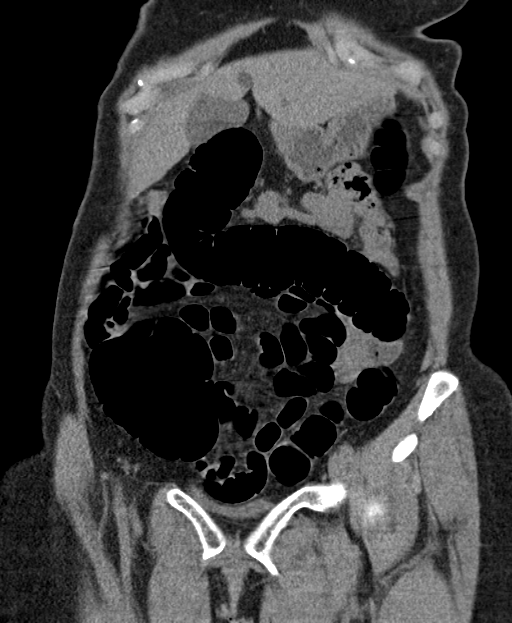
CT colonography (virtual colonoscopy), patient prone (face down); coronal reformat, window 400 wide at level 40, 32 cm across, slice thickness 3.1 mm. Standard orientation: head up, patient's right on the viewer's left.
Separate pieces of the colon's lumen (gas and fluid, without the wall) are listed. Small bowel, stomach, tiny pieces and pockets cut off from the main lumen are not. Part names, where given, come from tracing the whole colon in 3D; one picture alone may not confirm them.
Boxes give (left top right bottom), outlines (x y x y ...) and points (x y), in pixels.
Colon lumen: 7 pieces.
Cecum, on the patient's right, at (91 320 216 460): 6.0 cm wide, gas only. Transverse colon, across the midline, at outline (240 128 248 129 260 148 255 176 238 204 227 207 226 222 215 231 197 227 204 236 195 242 211 238 213 249 216 235 239 226 249 232 266 226 275 238 281 228 293 226 333 239 345 253 357 253 375 267 388 281 388 293 402 294 407 310 395 337 382 338 375 326 366 330 355 324 359 311 340 310 344 299 327 300 325 286 314 295 294 277 282 288 263 286 259 279 217 283 181 263 164 220 171 194 181 191 177 179 186 170 198 172 192 159 202 158 199 147): 3.5 cm wide, almost all gas. Sigmoid colon, near the midline, at outline (280 448 285 449 292 454 298 455 308 463 308 466 303 474 296 479 285 474 278 468 276 468 275 470 272 468 270 459 276 450): 1.4 cm wide, no fluid. Sigmoid colon, on the patient's left, at (294 417 334 453): 2.0 cm wide, filled with gas. Sigmoid colon, on the patient's left, at outline (369 370 377 371 382 379 392 381 394 389 391 391 388 401 381 403 379 410 374 415 360 419 353 415 350 410 348 397 352 390 359 390 362 387 359 383 359 377 363 372): 1.8 cm wide, filled with gas. Left colic (splenic) flexure running into the transverse colon, on the patient's left, at (374 130 403 168): 1.3 cm wide, no fluid. Transverse colon near the left colic (splenic) flexure, on the patient's left, at (378 171 399 188): 1.0 cm wide, gas-filled, no fluid.